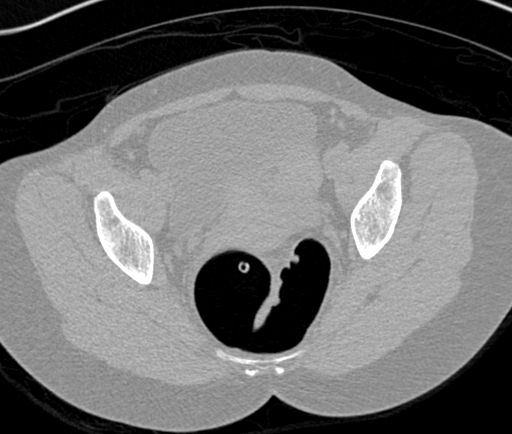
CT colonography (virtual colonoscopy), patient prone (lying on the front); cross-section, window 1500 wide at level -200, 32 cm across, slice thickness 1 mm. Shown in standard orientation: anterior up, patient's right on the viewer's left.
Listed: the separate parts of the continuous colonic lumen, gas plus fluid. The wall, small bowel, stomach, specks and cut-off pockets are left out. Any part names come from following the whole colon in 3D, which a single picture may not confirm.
Pixels: a box is [left, top, right, bottom], an outline [x, y, x, y, ...], a point [x, y].
The slice lies about 10 cm below the top of the iliac crests. The open lumen of the colon shows in one place.
1. Stretch from the rectum to the sigmoid colon, across the midline: outline [304, 240, 322, 246, 329, 269, 322, 299, 301, 339, 275, 352, 255, 352, 221, 341, 204, 322, 195, 300, 195, 283, 203, 266, 228, 252, 242, 252, 264, 266, 269, 285, 253, 317, 251, 331, 255, 332, 265, 324, 272, 307, 281, 302, 281, 273, 291, 263, 299, 262, 295, 250]; 4.3 cm wide; filled with gas.